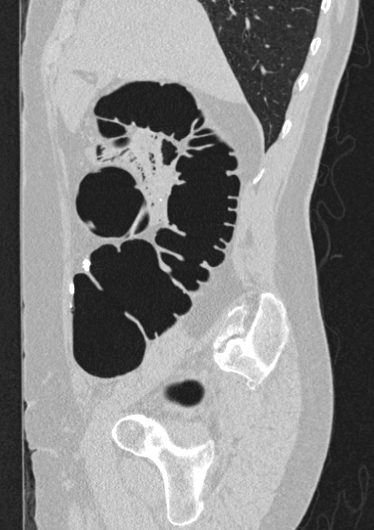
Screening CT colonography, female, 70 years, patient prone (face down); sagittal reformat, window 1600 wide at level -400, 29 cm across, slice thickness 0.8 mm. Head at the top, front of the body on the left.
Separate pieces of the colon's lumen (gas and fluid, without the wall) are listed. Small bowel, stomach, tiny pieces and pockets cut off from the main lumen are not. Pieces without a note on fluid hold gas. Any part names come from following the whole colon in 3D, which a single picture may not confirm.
Boxes give (left top right bottom), outlines (x y x y ...) and points (x y), in pixels.
The plane lies 6 cm right of the midline. The open lumen of the colon shows in 7 places.
Stretch from the ascending colon to the cecum at (73 239 190 377): 5.1 cm wide, under 5% fluid, contrast-tagged, about 1040 HU, up to 7 mm deep, fluid at (83 257 91 272). Transverse colon at outline (108 167 126 171 134 180 135 189 165 190 142 193 148 198 166 199 148 200 144 196 130 226 119 236 95 233 92 230 96 228 94 223 90 219 83 220 77 211 76 201 82 180 88 174 99 173): 4.3 cm wide, 5% of it is fluid, up to 22 mm deep, fluid at (138 188 165 193) and (147 198 166 200). Transverse colon running into the hepatic flexure at outline (135 82 184 87 193 98 202 123 194 128 199 120 196 117 188 133 179 140 174 137 174 131 166 134 162 130 152 130 149 125 139 126 133 120 126 124 116 116 111 119 95 114 94 109 102 97): 3.7 cm wide. Transverse colon near the hepatic flexure at (98 120 124 136): 1.1 cm wide. Transverse colon at (136 216 147 232): 0.5 cm wide. Ascending colon at outline (210 135 232 149 227 153 236 161 224 172 239 182 237 195 226 196 236 201 226 209 235 220 222 223 233 228 229 240 218 238 224 248 212 246 223 259 214 266 203 259 198 265 208 275 188 290 161 253 184 257 155 238 165 228 187 234 169 223 168 200 172 187 186 182 176 170 180 157 192 158 187 150 215 144 190 141): 4.3 cm wide. Sigmoid colon at (168 381 202 404): 1.7 cm wide.